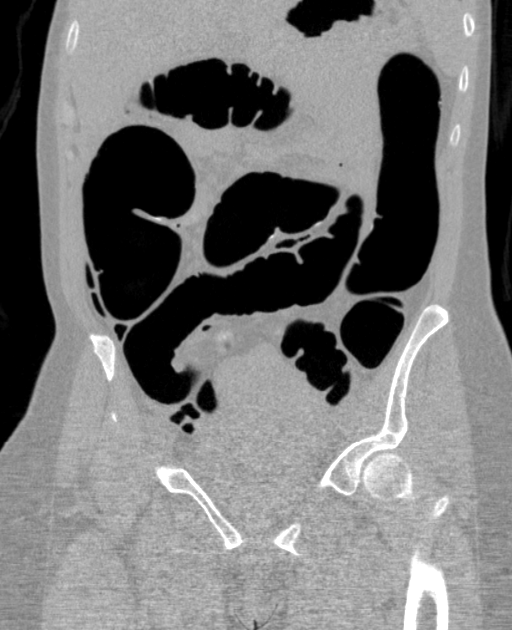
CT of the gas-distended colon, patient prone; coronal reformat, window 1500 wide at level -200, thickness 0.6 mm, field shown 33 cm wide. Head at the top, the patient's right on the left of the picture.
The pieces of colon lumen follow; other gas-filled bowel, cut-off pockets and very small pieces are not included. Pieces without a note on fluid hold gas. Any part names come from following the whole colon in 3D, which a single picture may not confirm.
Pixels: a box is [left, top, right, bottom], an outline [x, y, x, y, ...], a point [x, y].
Colon lumen: 8 pieces.
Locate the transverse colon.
Transverse colon running into the right colic (hepatic) flexure, on the patient's right, [141, 59, 288, 128], 3.5 cm wide; on the patient's right, [198, 382, 214, 410], 1.0 cm wide; on the patient's left, outline [404, 54, 421, 61, 438, 87, 439, 115, 433, 146, 438, 205, 436, 237, 426, 268, 415, 283, 399, 290, 356, 293, 349, 289, 347, 280, 353, 266, 361, 263, 358, 254, 374, 229, 375, 219, 383, 217, 377, 212, 385, 138, 379, 80, 387, 63], 4.2 cm wide.
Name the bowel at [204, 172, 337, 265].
Sigmoid colon, 3.8 cm wide.
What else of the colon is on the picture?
Cecum near the ascending colon, on the patient's right, [83, 126, 193, 319], 5.2 cm wide.
Sigmoid colon, across the midline, outline [352, 197, 360, 202, 355, 246, 336, 284, 320, 302, 206, 316, 174, 347, 169, 361, 176, 374, 191, 374, 185, 396, 163, 402, 147, 394, 124, 350, 135, 325, 191, 276, 199, 278, 205, 274, 226, 279, 257, 258, 266, 260, 277, 253, 292, 254, 298, 264, 303, 264, 299, 250, 313, 240, 334, 238, 329, 229, 349, 212, 347, 202], 3.3 cm wide.
Sigmoid colon, on the patient's left, outline [296, 322, 321, 325, 323, 331, 333, 335, 334, 349, 345, 356, 345, 363, 340, 371, 343, 375, 347, 374, 348, 384, 346, 391, 336, 402, 327, 399, 334, 384, 320, 389, 308, 379, 307, 372, 296, 365, 297, 360, 305, 353, 302, 346, 293, 355, 284, 353, 282, 342, 289, 327], 2.3 cm wide.
Sigmoid-descending junction, on the patient's left, [341, 298, 402, 368], 3.4 cm wide.